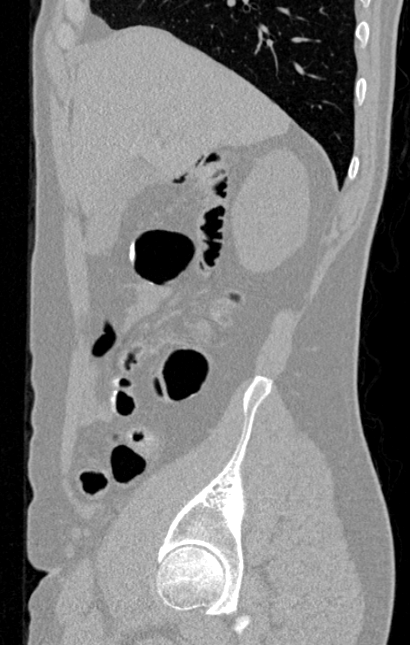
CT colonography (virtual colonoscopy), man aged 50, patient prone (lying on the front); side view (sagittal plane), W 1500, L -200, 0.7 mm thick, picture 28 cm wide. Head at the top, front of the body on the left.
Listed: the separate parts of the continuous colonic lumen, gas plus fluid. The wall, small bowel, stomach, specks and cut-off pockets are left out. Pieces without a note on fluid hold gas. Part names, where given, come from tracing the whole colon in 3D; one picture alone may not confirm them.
Boxes give (left top right bottom), outlines (x y x y ...) and points (x y), in pixels.
The plane lies 8 cm right of the midline. Colon lumen: 2 pieces.
| Part | Place | Width | Content |
| --- | --- | --- | --- |
| transverse colon | (135 230 193 283) | 3.4 cm | gas, with bright residue at its wall |
| cecum | (163 350 207 399) | 2.8 cm | gas |